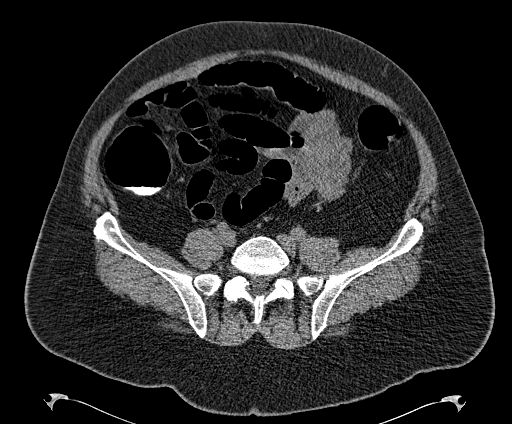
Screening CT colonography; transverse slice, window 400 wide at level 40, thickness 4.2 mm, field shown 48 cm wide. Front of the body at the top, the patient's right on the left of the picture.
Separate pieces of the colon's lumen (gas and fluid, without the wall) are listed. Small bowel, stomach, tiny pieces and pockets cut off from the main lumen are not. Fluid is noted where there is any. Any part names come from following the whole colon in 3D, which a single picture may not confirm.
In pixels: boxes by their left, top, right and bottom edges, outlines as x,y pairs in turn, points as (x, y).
The fluid lies against the back wall of the bowel, so the patient is supine.
Height: about 4 cm below the top of the iliac crests. 2 separate pieces of colon lumen.
Cecum-ascending junction, on the patient's right, at (l=106, t=128, r=169, b=194): 5.2 cm wide, about 10% fluid, tagged bright, near 650 HU, up to 10 mm deep, fluid at (l=125, t=184, r=159, b=194). Sigmoid-descending junction, on the patient's left, at (l=359, t=107, r=396, b=148): 2.9 cm wide.